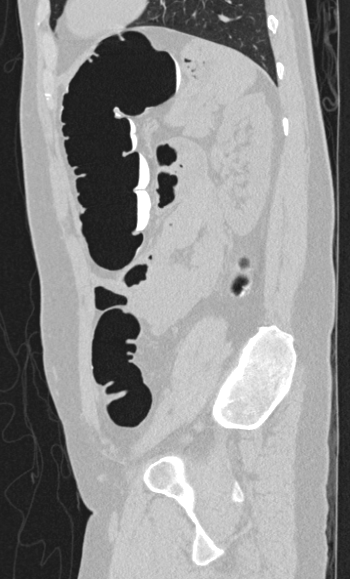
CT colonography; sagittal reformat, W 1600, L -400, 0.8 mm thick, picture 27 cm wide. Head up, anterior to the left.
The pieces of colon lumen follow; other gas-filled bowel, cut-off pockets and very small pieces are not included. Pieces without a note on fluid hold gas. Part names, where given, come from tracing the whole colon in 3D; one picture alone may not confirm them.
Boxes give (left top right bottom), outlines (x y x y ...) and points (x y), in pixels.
Patient supine: fluid settles along the posterior wall.
The plane lies 6 cm left of the midline. 3 separate pieces of colon lumen.
1. Splenic flexure running into the transverse colon: outline (125 32 137 32 153 49 166 52 180 68 180 85 140 113 112 109 119 115 115 119 133 123 136 147 121 156 143 156 150 207 144 227 130 232 142 235 133 256 110 270 91 256 82 231 80 215 87 208 78 199 76 180 87 174 76 174 78 166 69 163 62 113 80 67 99 56 95 49 103 40 124 41); 5.4 cm wide; about 5% fluid, contrast-tagged, about 670 HU, up to 14 mm deep, fluid at (175 64 180 88), (128 120 136 149) and (133 155 150 231).
2. Sigmoid colon: outline (114 308 131 315 139 327 135 338 124 341 134 344 134 352 127 350 125 354 132 357 127 362 139 370 151 401 145 416 135 425 116 423 107 408 124 397 128 390 107 393 107 387 114 381 102 384 93 372 95 330 103 314); 2.7 cm wide.
3. Descending colon: (233 278 245 292); 0.6 cm wide.